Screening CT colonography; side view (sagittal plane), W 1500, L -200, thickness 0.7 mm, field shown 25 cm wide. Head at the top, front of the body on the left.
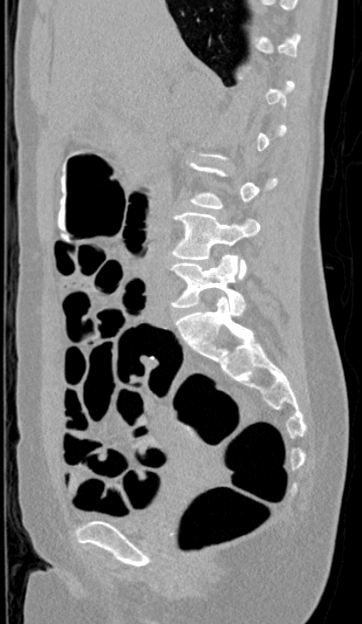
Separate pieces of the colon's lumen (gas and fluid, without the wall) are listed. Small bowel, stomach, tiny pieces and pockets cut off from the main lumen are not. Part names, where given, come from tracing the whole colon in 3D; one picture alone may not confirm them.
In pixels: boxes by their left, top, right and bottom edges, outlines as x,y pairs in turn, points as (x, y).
The fluid lies against the anterior wall of the bowel, so the patient is prone (face down).
The plane lies 2 cm right of the midline. Colon lumen: 5 pieces.
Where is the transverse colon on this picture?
(l=59, t=155, r=124, b=239), 4.1 cm wide, fluid fills about 10%, tagged bright, near 640 HU, up to 8 mm deep, fluid at (l=62, t=163, r=67, b=191) and (l=59, t=196, r=69, b=239).
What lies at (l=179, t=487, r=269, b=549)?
Rectum near the sigmoid colon, 3.6 cm wide, gas only.
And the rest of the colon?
Sigmoid colon, outline (145,323,170,331,181,349,179,367,162,396,156,394,149,385,152,370,160,364,154,355,141,354,138,357,143,365,142,375,132,372,127,382,122,381,118,375,121,336,125,331), 2.0 cm wide, filled with gas.
Sigmoid colon, outline (196,373,212,380,214,388,225,393,237,407,238,420,234,429,215,444,207,443,193,426,179,419,178,411,174,408,174,398,180,386), 3.2 cm wide, gas only.
Rectosigmoid region, (l=225, t=423, r=286, b=501), 3.7 cm wide, gas-filled, no fluid.